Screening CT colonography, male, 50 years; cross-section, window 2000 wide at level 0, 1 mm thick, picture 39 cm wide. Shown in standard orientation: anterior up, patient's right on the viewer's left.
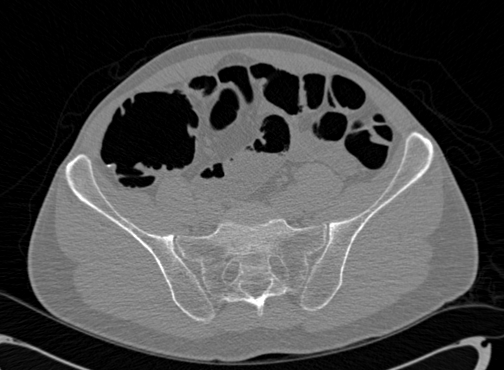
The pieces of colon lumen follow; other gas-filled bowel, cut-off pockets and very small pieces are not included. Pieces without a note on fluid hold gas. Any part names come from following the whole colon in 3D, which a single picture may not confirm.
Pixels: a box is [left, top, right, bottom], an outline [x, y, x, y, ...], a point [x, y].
Position: supine (lying on the back), as the fluid layers on the back side.
Level: about 6 cm below the iliac crests. The open lumen of the colon shows in 4 places.
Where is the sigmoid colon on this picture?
Near the midline, [210, 89, 238, 128], 1.8 cm wide; on the patient's left, outline [365, 130, 369, 134, 368, 139, 370, 142, 387, 147, 383, 162, 376, 168, 366, 166, 350, 152, 345, 145, 345, 140, 348, 135, 356, 135], 1.9 cm wide.
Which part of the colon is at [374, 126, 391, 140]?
Sigmoid-descending junction, 0.9 cm wide.
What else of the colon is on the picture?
Cecum, on the patient's right, [101, 91, 197, 188], 5.5 cm wide, a little fluid, untagged (30 HU), fluid at [134, 165, 167, 176].